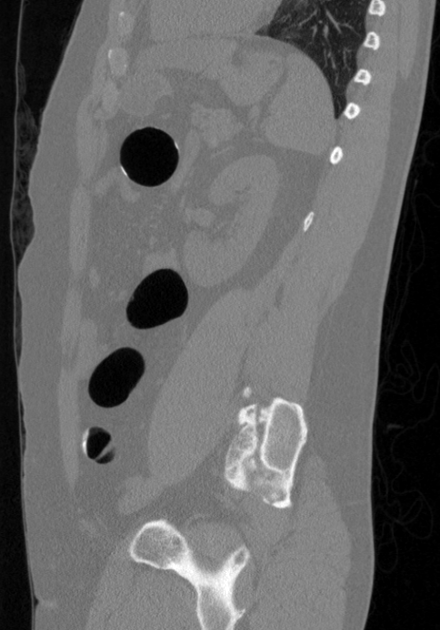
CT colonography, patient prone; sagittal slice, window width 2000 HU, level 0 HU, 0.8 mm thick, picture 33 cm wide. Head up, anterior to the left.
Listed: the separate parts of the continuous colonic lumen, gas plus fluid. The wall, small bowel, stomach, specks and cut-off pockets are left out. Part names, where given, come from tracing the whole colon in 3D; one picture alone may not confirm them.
Boxes give (left top right bottom), outlines (x y x y ...) and points (x y), in pixels.
The plane lies 5 cm left of the midline. 4 separate pieces of colon lumen.
1. Colonic loop: (81 431 109 457); 1.5 cm wide; fluid fills about 25%, contrast-tagged, about 390 HU, up to 8 mm deep, fluid at (81 431 90 453).
2. Colonic loop: (89 348 142 406); 3.0 cm wide; gas-filled, no fluid.
3. Colonic loop: (121 128 177 185); 4.0 cm wide; gas-filled; some tagged residue lies along the wall.
4. Colonic loop: (127 269 186 327); 3.6 cm wide; no fluid.